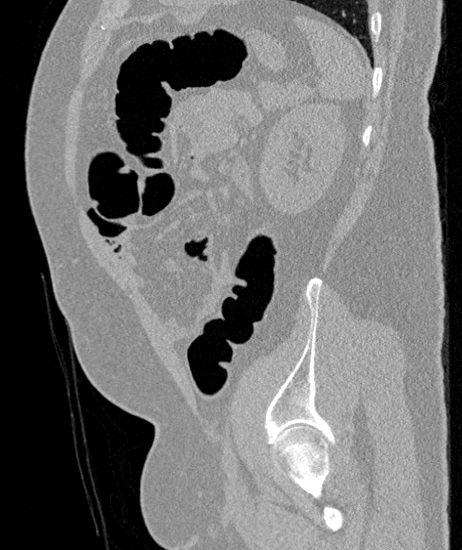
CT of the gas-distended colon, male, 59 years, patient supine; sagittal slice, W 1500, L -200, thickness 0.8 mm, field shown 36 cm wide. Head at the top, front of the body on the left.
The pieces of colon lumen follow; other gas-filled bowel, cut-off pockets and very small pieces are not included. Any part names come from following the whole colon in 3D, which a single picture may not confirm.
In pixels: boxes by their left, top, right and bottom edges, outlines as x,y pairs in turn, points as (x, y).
The plane lies 9 cm left of the midline. 4 separate pieces of colon lumen.
Transverse colon at (l=89, t=153, r=138, b=217): 3.1 cm wide, gas-filled, no fluid. Left colic (splenic) flexure running into the transverse colon at outline (219,30,242,42,246,55,239,70,229,79,177,90,166,80,160,81,170,98,169,111,159,118,162,129,150,133,160,142,158,150,141,155,158,159,161,166,146,165,140,156,127,150,128,144,117,126,120,117,116,113,116,95,120,92,117,81,121,66,144,44,161,41,172,50,172,41,177,38,187,36,192,40,198,33,212,36): 3.7 cm wide, no fluid. Transverse colon at (l=142, t=173, r=173, b=215): 2.2 cm wide, gas only. Sigmoid colon near the descending colon at outline (257,237,269,239,275,251,270,298,260,320,251,323,252,332,246,340,225,339,231,349,230,361,217,362,225,370,225,380,217,390,207,393,194,379,188,349,208,323,225,320,224,301,239,296,233,288,248,285,237,277,236,268): 2.6 cm wide, no fluid.